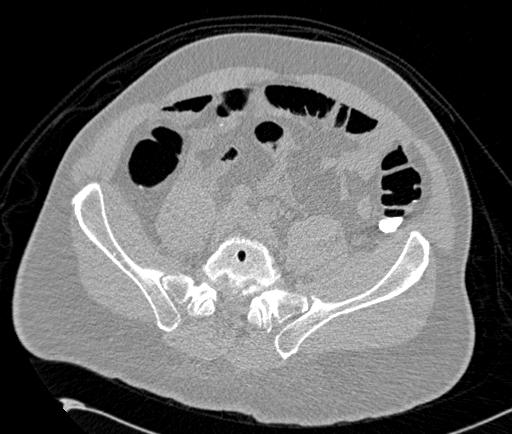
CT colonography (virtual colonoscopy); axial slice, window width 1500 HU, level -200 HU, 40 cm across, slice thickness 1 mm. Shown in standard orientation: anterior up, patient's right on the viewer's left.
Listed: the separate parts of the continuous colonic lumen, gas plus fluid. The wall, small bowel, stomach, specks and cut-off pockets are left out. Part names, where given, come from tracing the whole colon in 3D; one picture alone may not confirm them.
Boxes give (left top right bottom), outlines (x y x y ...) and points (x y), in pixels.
The fluid lies against the back wall of the bowel, so the patient is supine (lying on the back).
Level: about 4 cm below the top of the iliac crests. 4 separate pieces of colon lumen.
1. Ascending colon, on the patient's right: (129 127 181 186); 3.2 cm wide; gas-filled, no fluid.
2. Sigmoid-descending junction, on the patient's left: outline (399 146 401 148 402 153 405 156 406 161 387 169 383 169 382 162 384 158 388 154 397 150); 1.1 cm wide; no fluid.
3. Sigmoid-descending junction, on the patient's left: (382 168 420 204); 1.8 cm wide; no fluid.
4. Sigmoid-descending junction, on the patient's left: (384 210 403 232); 1.3 cm wide; about 70% fluid, contrast-tagged, about 1720 HU, up to 14 mm deep, fluid at (384 215 402 232).
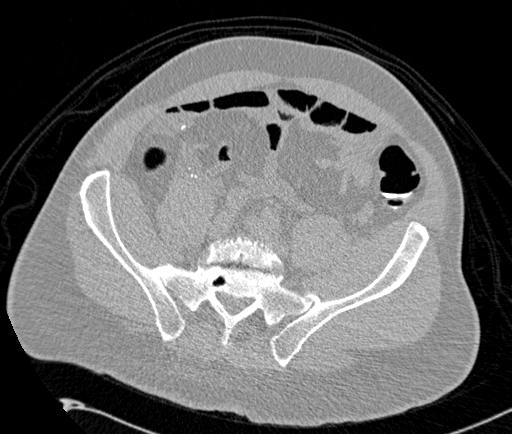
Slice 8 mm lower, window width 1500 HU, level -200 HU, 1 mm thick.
The open lumen of the colon shows in 2 places.
1. Ascending colon, on the patient's right: (145 148 164 167); 1.2 cm wide; no fluid.
2. Sigmoid-descending junction, on the patient's left: (379 146 419 197); 2.1 cm wide; fluid fills about 5%, tagged (1770 HU), up to 4 mm deep, fluid at (388 193 401 197).
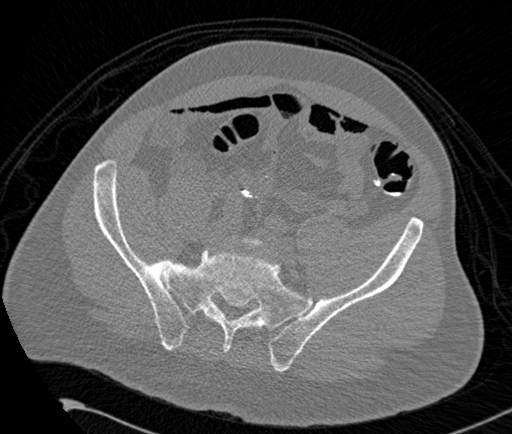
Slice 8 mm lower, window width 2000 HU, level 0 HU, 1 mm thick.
4 separate pieces of colon lumen.
1. Sigmoid colon, on the patient's right: (214 136 227 150); 0.7 cm wide; filled with gas.
2. Sigmoid colon, near the midline: (221 127 235 142); 0.5 cm wide; gas only.
3. Sigmoid colon, near the midline: (233 114 257 138); 1.7 cm wide; no fluid.
4. Sigmoid colon near the descending colon, on the patient's left: outline (382 142 389 142 396 146 389 154 388 159 393 158 400 152 405 153 408 157 406 159 406 165 408 168 411 166 411 174 404 180 405 184 402 191 389 191 384 188 384 186 390 182 401 182 403 176 393 171 389 172 384 178 379 175 374 159); 1.3 cm wide; gas-filled; some tagged residue lies along the wall.